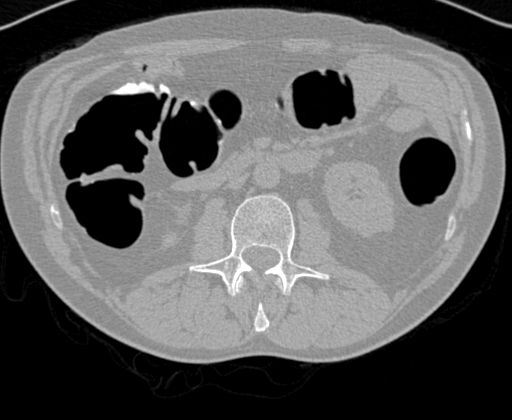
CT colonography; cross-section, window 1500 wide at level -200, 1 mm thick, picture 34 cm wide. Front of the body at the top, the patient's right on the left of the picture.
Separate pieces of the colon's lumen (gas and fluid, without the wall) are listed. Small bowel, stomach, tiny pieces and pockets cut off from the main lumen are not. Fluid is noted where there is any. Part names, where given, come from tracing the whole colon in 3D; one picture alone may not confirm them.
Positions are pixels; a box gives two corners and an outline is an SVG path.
The fluid lies against the anterior wall of the bowel, so the patient is prone (face down).
Level: about 7 cm above the iliac crests. 6 separate pieces of colon lumen.
1. Transverse colon near the right colic (hepatic) flexure, on the patient's right: outline M142 82L155 88L163 85L169 91L151 130V139L140 128L133 133L146 148L142 169L127 171L116 162L68 178L60 162L66 136L104 97L128 83Z; 3.8 cm wide; 10% of it is fluid, tagged bright, near 620 HU, up to 11 mm deep, fluid at x1=112 y1=82 x2=169 y2=97.
2. Ascending colon near the right colic (hepatic) flexure, on the patient's right: x1=66 y1=179 x2=143 y2=247; 3.5 cm wide.
3. Transverse colon, on the patient's right: x1=160 y1=98 x2=218 y2=176; 3.2 cm wide.
4. Transverse colon, near the midline: x1=210 y1=91 x2=240 y2=128; 1.7 cm wide.
5. Transverse colon, on the patient's left: x1=293 y1=70 x2=354 y2=127; 3.1 cm wide.
6. Descending colon, on the patient's left: x1=400 y1=138 x2=454 y2=204; 3.4 cm wide.